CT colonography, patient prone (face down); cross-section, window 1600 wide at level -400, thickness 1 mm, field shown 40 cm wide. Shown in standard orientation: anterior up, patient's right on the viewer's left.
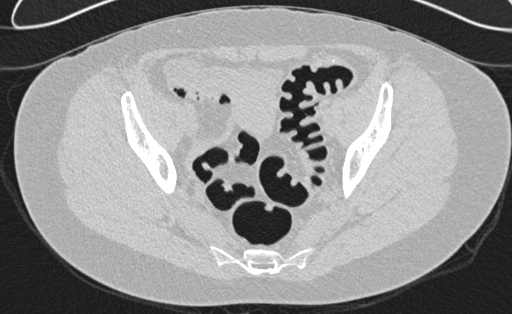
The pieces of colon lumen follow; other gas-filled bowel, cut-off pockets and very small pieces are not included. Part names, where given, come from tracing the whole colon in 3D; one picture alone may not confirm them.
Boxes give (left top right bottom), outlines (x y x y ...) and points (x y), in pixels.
Height: about 9 cm below the top of the iliac crests. Colon lumen: 4 pieces.
1. Sigmoid colon, near the midline: (233 202 290 244); 2.7 cm wide; gas only.
2. Sigmoid colon, near the midline: outline (269 157 278 157 282 160 282 166 275 172 277 178 281 178 287 174 290 176 289 184 292 187 299 183 305 189 307 195 300 204 293 206 274 200 265 191 260 179 260 169 263 161); 1.8 cm wide; gas-filled, no fluid.
3. Sigmoid colon, on the patient's left: outline (334 62 340 62 339 66 351 73 345 86 337 77 336 90 332 92 326 80 322 93 308 79 301 90 311 98 301 100 298 108 312 107 314 113 305 113 298 125 303 128 314 123 319 128 306 137 321 136 321 140 304 145 302 140 292 138 298 133 294 127 280 130 282 120 294 115 280 107 282 97 288 101 293 97 282 87 286 81 296 80 292 73 296 69 308 66 315 73 319 68 333 67); 1.1 cm wide; gas-filled, no fluid.
4. Sigmoid colon, on the patient's left: (308 147 326 159); 0.9 cm wide; filled with gas.